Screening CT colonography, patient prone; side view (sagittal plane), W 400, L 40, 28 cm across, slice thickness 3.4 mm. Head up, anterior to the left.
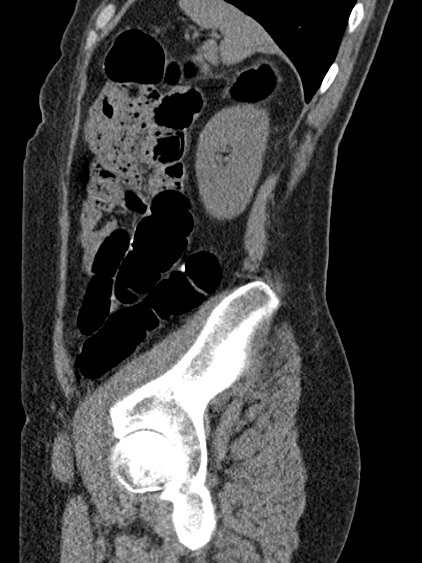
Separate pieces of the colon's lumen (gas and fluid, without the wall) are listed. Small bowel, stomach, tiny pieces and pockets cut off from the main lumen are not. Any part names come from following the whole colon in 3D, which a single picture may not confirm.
Boxes give (left top right bottom), outlines (x y x y ...) and points (x y), in pixels.
The plane lies 7 cm left of the midline. The open lumen of the colon shows in 7 places.
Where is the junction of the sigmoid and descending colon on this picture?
Sigmoid colon near the descending colon, outline (143 304 156 319 152 327 145 327 143 336 132 349 108 367 95 374 84 372 81 356 86 342 106 327 109 318 134 310), 2.4 cm wide, filled with gas; outline (174 273 181 274 200 299 192 307 178 312 171 311 166 316 161 316 155 306 148 302 148 298 159 286 170 280), 2.2 cm wide, gas-filled, no fluid; outline (201 253 211 254 218 266 218 276 210 290 207 290 186 270 182 269 182 267 187 264 189 259), 1.9 cm wide, almost all gas.
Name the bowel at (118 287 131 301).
Sigmoid colon, 0.6 cm wide, no fluid.
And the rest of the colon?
Transverse colon near the splenic flexure, (106 31 162 82), 3.0 cm wide, no fluid.
Sigmoid colon, outline (165 193 180 195 191 218 189 231 183 235 183 249 167 269 156 272 158 277 148 289 138 291 132 285 119 284 122 265 135 251 138 226 142 220 152 217 154 201), 3.2 cm wide, no fluid.
Descending colon running into the splenic flexure, (235 69 270 97), 1.7 cm wide, no fluid.